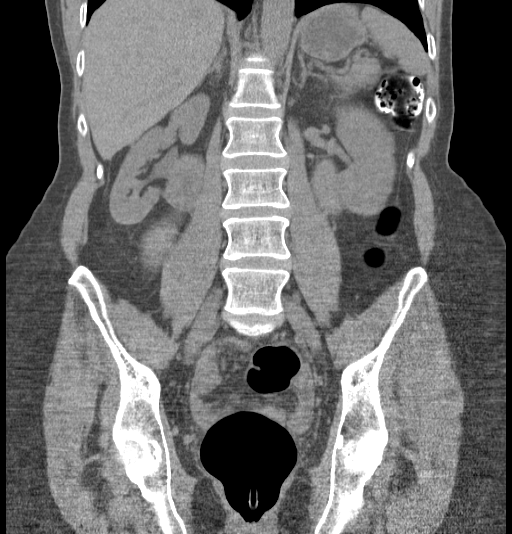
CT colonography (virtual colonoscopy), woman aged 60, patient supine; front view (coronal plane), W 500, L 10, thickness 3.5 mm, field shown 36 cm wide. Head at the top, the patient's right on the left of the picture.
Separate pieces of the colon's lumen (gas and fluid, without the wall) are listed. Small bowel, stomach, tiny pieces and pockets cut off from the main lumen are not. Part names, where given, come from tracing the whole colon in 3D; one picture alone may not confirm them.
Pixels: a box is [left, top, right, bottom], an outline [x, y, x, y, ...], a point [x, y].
3 separate pieces of colon lumen.
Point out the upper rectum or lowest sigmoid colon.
Near the midline, [249, 347, 298, 391], 2.4 cm wide, gas-filled, no fluid.
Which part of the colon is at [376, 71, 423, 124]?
Descending colon near the splenic flexure, 2.9 cm wide, both gas and fluid.
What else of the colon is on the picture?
Rectum, near the midline, outline [240, 413, 257, 414, 282, 428, 295, 450, 294, 462, 282, 479, 274, 502, 255, 519, 261, 499, 256, 479, 253, 477, 248, 485, 246, 505, 251, 515, 246, 519, 232, 506, 222, 480, 207, 469, 202, 458, 202, 445, 210, 430], 4.6 cm wide, gas-filled, no fluid.